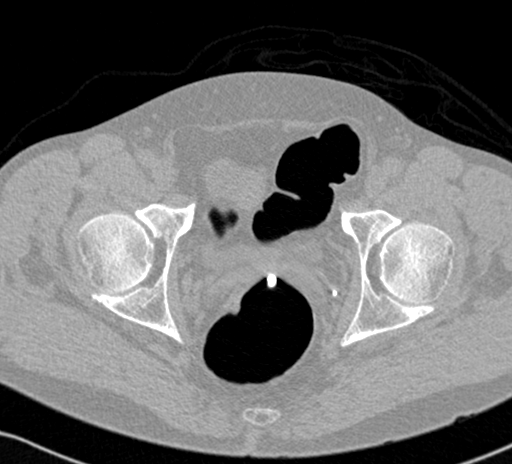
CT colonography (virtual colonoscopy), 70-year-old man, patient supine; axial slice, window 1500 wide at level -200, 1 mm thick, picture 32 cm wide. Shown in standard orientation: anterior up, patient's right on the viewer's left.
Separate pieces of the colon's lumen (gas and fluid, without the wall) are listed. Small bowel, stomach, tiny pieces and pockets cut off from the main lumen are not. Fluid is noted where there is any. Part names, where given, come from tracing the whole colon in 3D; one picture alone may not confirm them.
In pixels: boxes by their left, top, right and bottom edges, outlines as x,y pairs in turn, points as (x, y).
Level: about 16 cm below the iliac crests. 3 separate pieces of colon lumen.
1. Colon, across the midline: (l=204, t=278, r=312, b=382); 4.7 cm wide; gas-filled; some tagged residue lies along the wall.
2. Colon, on the patient's right: (l=211, t=212, r=224, b=230); 0.5 cm wide.
3. Colon, on the patient's left: outline (338,125,346,125,357,137,358,165,354,173,343,172,342,181,327,184,332,199,324,218,315,225,296,228,272,239,258,238,253,230,254,217,264,211,264,203,274,193,301,199,276,182,283,154,291,145,311,137,317,140,325,130); 3.3 cm wide.